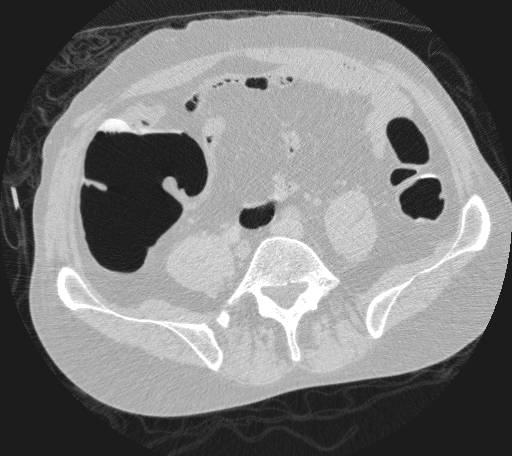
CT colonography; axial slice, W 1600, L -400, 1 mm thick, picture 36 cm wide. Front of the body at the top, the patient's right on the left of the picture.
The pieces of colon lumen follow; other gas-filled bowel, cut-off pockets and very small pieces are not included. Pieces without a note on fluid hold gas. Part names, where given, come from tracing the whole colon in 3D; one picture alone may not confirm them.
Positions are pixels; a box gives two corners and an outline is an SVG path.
Position: prone (lying on the front), as the fluid layers on the front side.
The slice lies about 3 cm below the iliac crests. 4 separate pieces of colon lumen.
1. Cecum near the ascending colon, on the patient's right: x1=81 y1=118 x2=206 y2=271; 5.0 cm wide; about 5% fluid, contrast-tagged, about 240 HU, up to 13 mm deep, fluid at x1=98 y1=118 x2=181 y2=135.
2. Sigmoid colon near the descending colon, on the patient's left: x1=387 y1=118 x2=428 y2=163; 2.2 cm wide.
3. Junction of the sigmoid and descending colon, on the patient's left: x1=391 y1=169 x2=415 y2=184; 0.8 cm wide.
4. Junction of the sigmoid and descending colon, on the patient's left: x1=400 y1=178 x2=443 y2=218; 2.3 cm wide; gas-filled; some tagged residue lies along the wall.